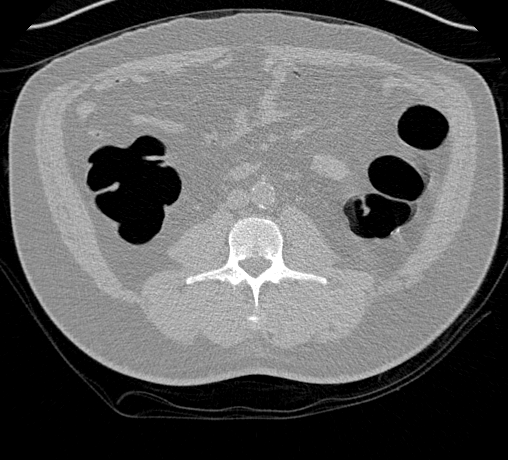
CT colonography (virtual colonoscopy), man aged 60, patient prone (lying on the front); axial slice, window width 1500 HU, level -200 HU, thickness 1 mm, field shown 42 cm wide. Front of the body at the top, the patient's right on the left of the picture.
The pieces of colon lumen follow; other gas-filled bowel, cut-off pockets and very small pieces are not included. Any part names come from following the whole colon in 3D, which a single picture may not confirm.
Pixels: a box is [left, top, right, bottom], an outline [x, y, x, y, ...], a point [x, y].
Level: about 5 cm above the iliac crests. The open lumen of the colon shows in 4 places.
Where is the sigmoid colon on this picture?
On the patient's left, [368, 156, 423, 200], 3.0 cm wide, gas-filled, no fluid; on the patient's left, [398, 105, 448, 149], 3.5 cm wide, filled with gas.
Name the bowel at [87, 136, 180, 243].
Ascending colon near the cecum, 4.1 cm wide, no fluid.
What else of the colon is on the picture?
Descending colon, on the patient's left, outline [370, 194, 405, 203, 410, 210, 404, 222, 394, 227, 384, 237, 365, 237, 351, 229, 359, 225, 356, 223, 354, 202, 360, 201, 358, 209, 362, 210, 362, 216, 367, 216, 371, 209, 366, 204, 366, 198], 2.6 cm wide, gas-filled, no fluid.
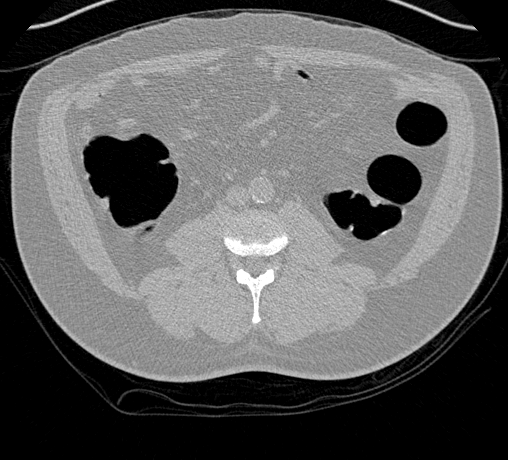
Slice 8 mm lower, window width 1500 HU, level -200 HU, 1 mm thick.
Colon lumen: 4 pieces.
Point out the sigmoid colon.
Sigmoid colon near the descending colon, on the patient's left, [367, 155, 420, 203], 3.6 cm wide, no fluid; on the patient's left, [396, 102, 446, 145], 3.4 cm wide, no fluid.
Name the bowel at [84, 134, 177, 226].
Ascending colon near the cecum, 5.2 cm wide, gas-filled, no fluid.
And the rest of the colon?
Descending colon, on the patient's left, outline [349, 190, 351, 192, 349, 199, 359, 194, 364, 196, 369, 205, 374, 208, 380, 204, 397, 207, 400, 218, 393, 226, 373, 237, 368, 239, 357, 237, 353, 233, 354, 224, 351, 222, 347, 227, 341, 227, 326, 205, 329, 205, 330, 194], 2.5 cm wide, gas-filled; some tagged residue lies along the wall.
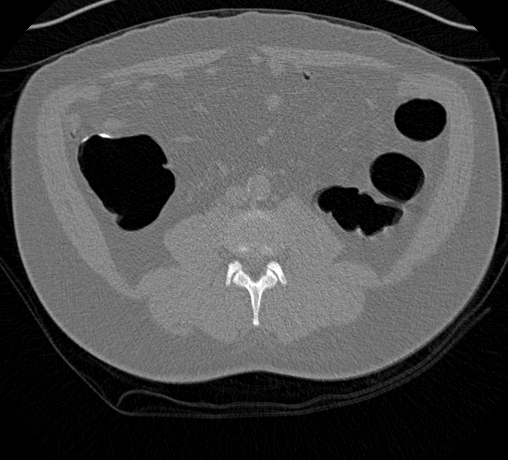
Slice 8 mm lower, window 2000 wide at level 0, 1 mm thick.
The open lumen of the colon shows in 4 places.
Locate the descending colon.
On the patient's left, outline [332, 187, 355, 188, 359, 195, 366, 194, 374, 203, 398, 209, 398, 212, 394, 214, 390, 224, 387, 223, 370, 234, 366, 234, 359, 224, 353, 229, 346, 229, 339, 224, 331, 210, 325, 211, 319, 205, 320, 195], 2.9 cm wide, gas-filled, no fluid.
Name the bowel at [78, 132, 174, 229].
Ascending colon near the cecum, 5.9 cm wide, a little fluid, tagged (430 HU), up to 6 mm deep, fluid at [96, 132, 115, 138].
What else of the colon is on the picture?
Junction of the sigmoid and descending colon, on the patient's left, [370, 153, 423, 199], 3.4 cm wide, gas-filled, no fluid.
Sigmoid colon, on the patient's left, [395, 99, 445, 140], 3.3 cm wide, filled with gas.